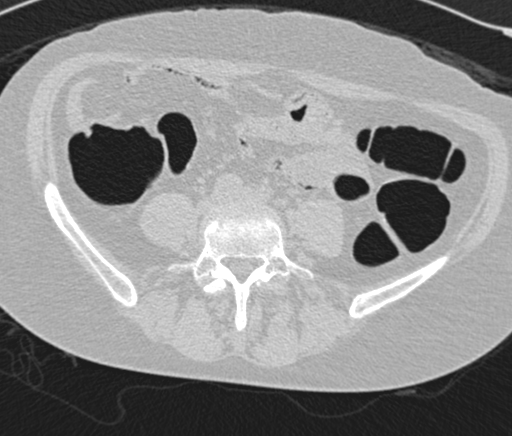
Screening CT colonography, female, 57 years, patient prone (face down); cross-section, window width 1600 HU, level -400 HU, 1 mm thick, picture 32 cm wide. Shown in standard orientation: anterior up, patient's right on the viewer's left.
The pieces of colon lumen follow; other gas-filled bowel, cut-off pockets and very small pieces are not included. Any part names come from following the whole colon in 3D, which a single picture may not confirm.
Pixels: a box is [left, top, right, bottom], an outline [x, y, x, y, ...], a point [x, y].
The slice lies about 1 cm below the top of the iliac crests. The open lumen of the colon shows in 6 places.
Cecum, on the patient's right, at [69, 124, 163, 203]: 4.6 cm wide, gas only. Descending colon, on the patient's left, at [354, 223, 397, 265]: 2.2 cm wide, filled with gas. Transverse colon, on the patient's left, at [357, 130, 369, 150]: 0.7 cm wide, gas only. Transverse colon, on the patient's left, at [370, 127, 450, 178]: 2.7 cm wide, gas only. Junction of the sigmoid and descending colon, on the patient's left, at [377, 180, 449, 251]: 3.6 cm wide, no fluid. Transverse colon, on the patient's left, at outline [455, 150, 459, 150, 462, 153, 464, 165, 457, 178, 452, 181, 446, 181, 443, 179, 443, 174]: 1.0 cm wide, gas only.
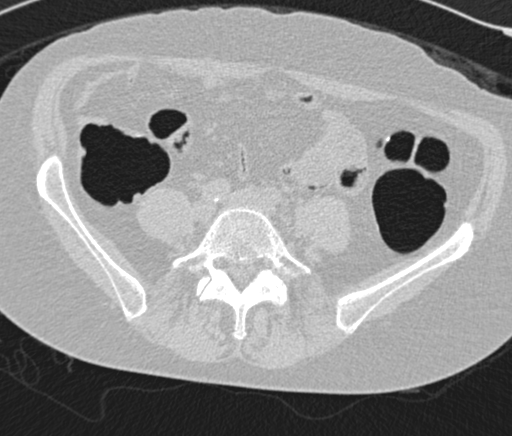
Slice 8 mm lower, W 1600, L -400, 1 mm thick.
Colon lumen: 4 pieces.
Cecum, on the patient's right, at [81, 124, 168, 204]: 4.0 cm wide, filled with gas. Junction of the sigmoid and descending colon, on the patient's left, at [373, 169, 445, 252]: 4.2 cm wide, gas-filled, no fluid. Transverse colon, on the patient's left, at [385, 132, 413, 160]: 1.4 cm wide, gas-filled, no fluid. Transverse colon, on the patient's left, at [415, 138, 448, 170]: 1.8 cm wide, no fluid.
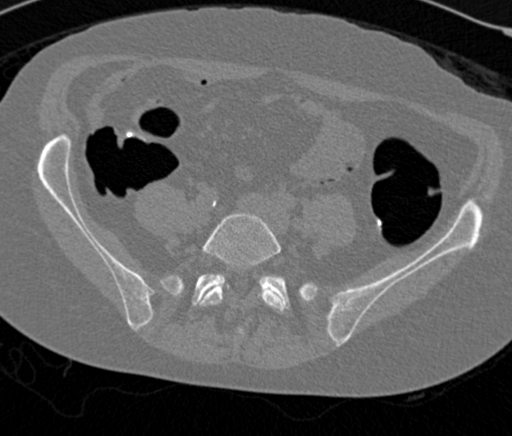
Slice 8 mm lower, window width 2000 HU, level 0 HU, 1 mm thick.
Colon lumen: 2 pieces.
Cecum, on the patient's right, at outline [105, 127, 112, 129, 119, 149, 123, 148, 125, 140, 131, 138, 147, 145, 159, 144, 175, 157, 177, 165, 165, 176, 142, 187, 127, 186, 122, 196, 107, 186, 101, 193, 86, 151, 89, 136]: 2.6 cm wide, gas-filled; some tagged residue lies along the wall. Junction of the sigmoid and descending colon, on the patient's left, at [372, 139, 440, 244]: 3.3 cm wide, gas only.